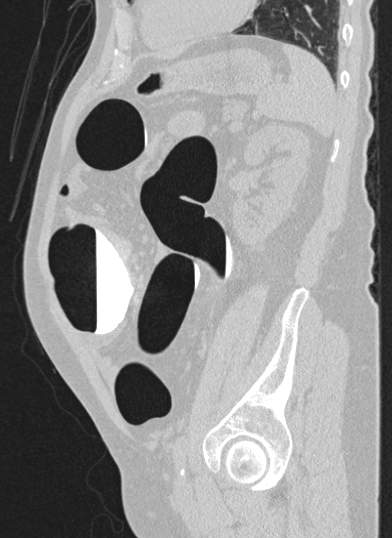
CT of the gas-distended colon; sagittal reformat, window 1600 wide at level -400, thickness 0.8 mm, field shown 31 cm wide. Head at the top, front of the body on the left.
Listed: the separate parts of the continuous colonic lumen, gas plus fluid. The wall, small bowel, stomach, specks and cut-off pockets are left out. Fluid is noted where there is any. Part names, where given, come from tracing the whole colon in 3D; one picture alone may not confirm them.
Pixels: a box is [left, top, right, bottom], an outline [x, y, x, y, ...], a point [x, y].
Position: supine, as the fluid layers on the back side.
The plane lies 7 cm left of the midline. The open lumen of the colon shows in 5 places.
1. Colonic loop: [49, 224, 132, 332]; 5.7 cm wide; 40% of it is fluid, tagged (1130 HU), up to 32 mm deep, fluid at [92, 227, 132, 332].
2. Colonic loop: [76, 99, 143, 169]; 4.8 cm wide; gas, with bright residue at its wall.
3. Colonic loop: [115, 364, 170, 424]; 3.8 cm wide.
4. Colonic loop: outline [171, 254, 188, 258, 197, 266, 197, 285, 172, 339, 159, 352, 151, 353, 139, 342, 140, 309, 155, 268]; 3.5 cm wide; under 5% fluid, tagged (930 HU), up to 5 mm deep, fluid at [194, 265, 199, 287].
5. Colonic loop: outline [194, 136, 205, 138, 212, 146, 216, 162, 213, 189, 204, 202, 186, 195, 178, 198, 201, 206, 203, 216, 221, 227, 230, 247, 229, 271, 223, 275, 207, 260, 163, 243, 141, 204, 145, 181, 160, 169, 179, 142]; 4.0 cm wide; a little fluid, contrast-tagged, about 780 HU, up to 5 mm deep, fluid at [225, 239, 230, 274].